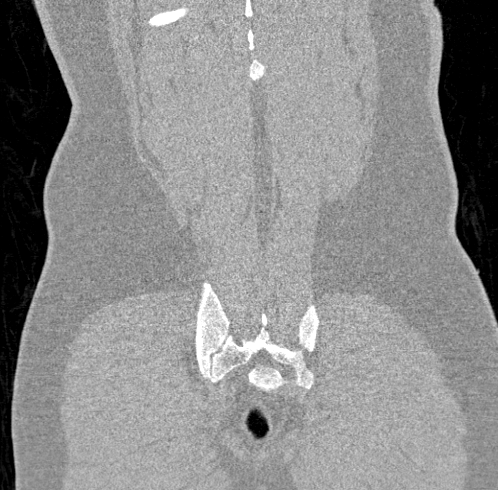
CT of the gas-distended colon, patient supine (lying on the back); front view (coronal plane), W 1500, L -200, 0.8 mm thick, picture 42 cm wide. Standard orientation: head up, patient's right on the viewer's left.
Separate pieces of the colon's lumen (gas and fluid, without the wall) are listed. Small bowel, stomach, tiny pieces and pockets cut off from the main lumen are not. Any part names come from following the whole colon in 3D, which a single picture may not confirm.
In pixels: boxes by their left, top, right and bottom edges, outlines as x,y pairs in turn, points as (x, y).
Colon lumen: one piece.
Rectum, near the midline, at outline (256,410,255,413,258,415,259,418,261,417,260,418,264,420,267,426,267,430,261,436,258,436,255,432,251,430,249,428,248,423,248,418,250,417,249,416,251,415,251,412,254,413): 1.3 cm wide, gas-filled, no fluid.